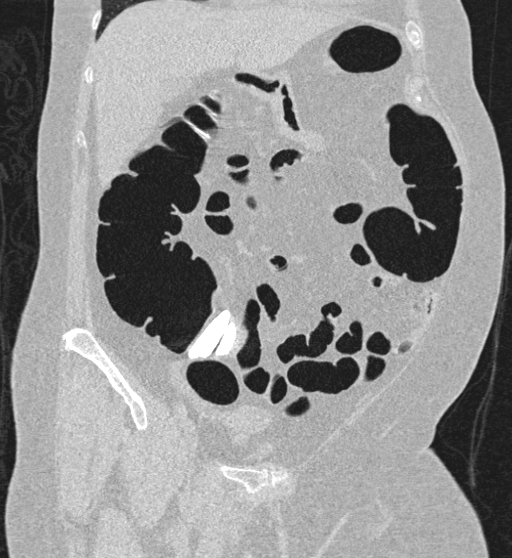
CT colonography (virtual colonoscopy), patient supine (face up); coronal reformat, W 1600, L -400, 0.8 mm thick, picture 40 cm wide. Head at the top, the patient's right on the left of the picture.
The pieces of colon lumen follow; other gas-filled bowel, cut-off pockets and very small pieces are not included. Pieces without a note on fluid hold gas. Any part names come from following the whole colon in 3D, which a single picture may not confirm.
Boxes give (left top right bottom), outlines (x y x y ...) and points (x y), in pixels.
The open lumen of the colon shows in 7 places.
1. Ascending colon near the cecum, on the patient's right: outline (195 105 215 124 192 175 198 199 187 212 170 204 180 229 164 230 168 238 160 243 169 244 170 252 176 243 186 244 190 259 207 264 216 286 204 322 176 352 146 331 151 315 136 326 111 305 105 283 116 275 103 275 97 262 99 225 111 223 100 219 99 208 116 177 139 174 129 167 133 159 156 145 175 150 162 135 179 122 189 127 184 114); 5.5 cm wide; a trace of fluid.
2. Sigmoid colon, on the patient's right: (187 361 238 403); 3.0 cm wide.
3. Cecum, near the midline: outline (223 311 228 311 230 322 235 328 234 340 230 349 224 353 212 351 205 356 191 357 189 347); 2.4 cm wide; fluid-filled, almost no gas, contrast-tagged, about 2110 HU.
4. Right colic (hepatic) flexure, near the midline: (204 99 218 111); 0.8 cm wide.
5. Sigmoid colon, on the patient's left: (288 357 358 393); 2.3 cm wide.
6. Splenic flexure running into the transverse colon, on the patient's left: (330 26 400 72); 3.5 cm wide.
7. Transverse colon, on the patient's left: outline (398 104 439 124 455 158 452 167 458 167 461 179 454 187 461 190 461 201 448 266 427 281 411 280 405 271 397 274 381 265 363 228 370 214 385 208 408 215 418 234 422 230 420 222 431 230 437 228 416 215 407 195 408 188 417 185 403 178 409 164 400 165 391 156 391 124 387 116); 3.9 cm wide.